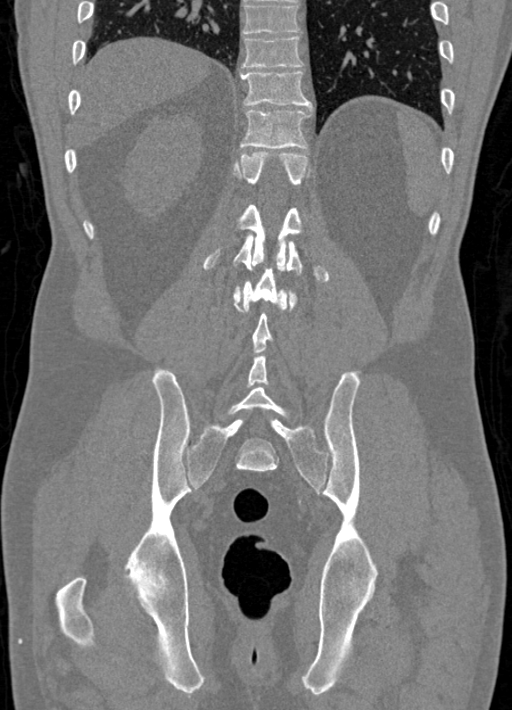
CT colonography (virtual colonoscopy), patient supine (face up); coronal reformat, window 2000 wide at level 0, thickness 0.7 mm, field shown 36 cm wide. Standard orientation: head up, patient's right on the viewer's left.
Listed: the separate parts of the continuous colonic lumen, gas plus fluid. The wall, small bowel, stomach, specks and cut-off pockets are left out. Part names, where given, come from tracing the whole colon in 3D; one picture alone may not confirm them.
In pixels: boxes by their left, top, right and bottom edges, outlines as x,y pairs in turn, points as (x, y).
2 separate pieces of colon lumen.
1. Colonic loop, near the midline: outline (249,536,260,538,253,545,257,550,280,556,287,564,290,578,287,587,270,598,268,608,261,617,245,615,239,597,225,585,222,575,230,546,236,539); 3.7 cm wide; filled with gas.
2. Colonic loop, near the midline: (l=234, t=489, r=267, b=521); 2.1 cm wide; gas-filled, no fluid.